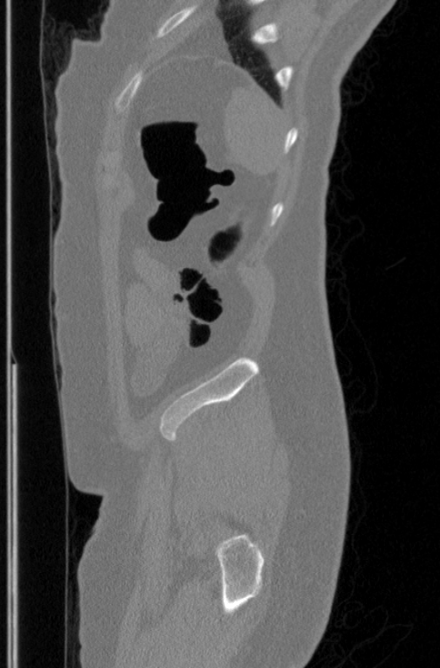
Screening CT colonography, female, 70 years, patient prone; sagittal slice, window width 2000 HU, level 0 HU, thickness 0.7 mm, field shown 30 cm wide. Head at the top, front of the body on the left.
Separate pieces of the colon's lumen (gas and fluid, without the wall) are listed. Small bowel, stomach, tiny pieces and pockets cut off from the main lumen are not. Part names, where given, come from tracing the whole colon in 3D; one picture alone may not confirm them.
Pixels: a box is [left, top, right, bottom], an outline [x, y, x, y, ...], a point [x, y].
The plane lies 12 cm left of the midline. Colon lumen: 2 pieces.
1. Splenic flexure running into the transverse colon: outline [173, 122, 193, 123, 193, 143, 203, 154, 204, 167, 216, 173, 230, 171, 233, 178, 229, 184, 210, 185, 204, 201, 211, 203, 216, 199, 217, 203, 194, 213, 176, 236, 162, 240, 149, 228, 164, 203, 158, 198, 160, 180, 149, 169, 144, 147, 137, 144, 137, 132]; 3.4 cm wide; under 5% fluid, up to 3 mm deep, fluid at [137, 131, 141, 144].
2. Descending colon: outline [221, 233, 232, 234, 234, 239, 229, 243, 230, 247, 224, 249, 223, 251, 220, 251, 216, 247, 215, 249, 218, 254, 220, 253, 220, 255, 215, 256, 212, 255, 211, 247, 213, 246, 215, 237]; 1.1 cm wide; gas only.